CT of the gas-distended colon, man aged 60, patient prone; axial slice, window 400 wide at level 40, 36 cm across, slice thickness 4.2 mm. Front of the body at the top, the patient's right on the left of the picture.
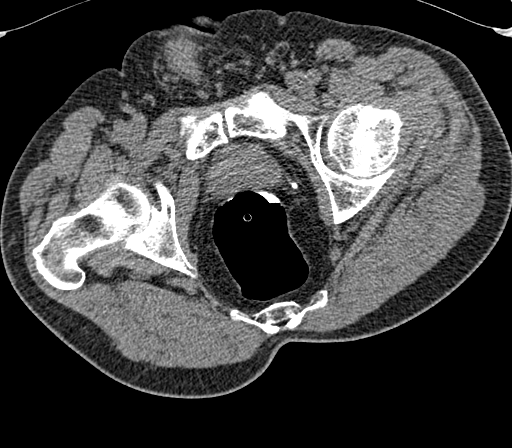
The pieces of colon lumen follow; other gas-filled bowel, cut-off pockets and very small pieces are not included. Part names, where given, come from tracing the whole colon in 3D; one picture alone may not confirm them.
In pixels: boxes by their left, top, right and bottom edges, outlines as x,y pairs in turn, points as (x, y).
The slice lies about 16 cm below the iliac crests. Colon lumen: one piece.
| Part | Side | Place | Width | Content |
| --- | --- | --- | --- | --- |
| rectum | near the midline | (l=214, t=192, r=307, b=298) | 5.0 cm | under 5% fluid, tagged (1000 HU), up to 9 mm deep, fluid at (l=260, t=192, r=279, b=204) |